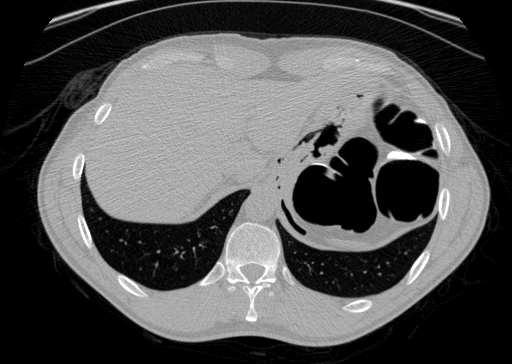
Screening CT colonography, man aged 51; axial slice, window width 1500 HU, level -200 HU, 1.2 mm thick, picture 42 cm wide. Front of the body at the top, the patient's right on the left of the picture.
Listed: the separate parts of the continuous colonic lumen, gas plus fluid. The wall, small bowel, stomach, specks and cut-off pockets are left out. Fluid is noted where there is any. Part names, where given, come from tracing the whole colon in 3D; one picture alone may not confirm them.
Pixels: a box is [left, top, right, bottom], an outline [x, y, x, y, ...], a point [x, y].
Patient prone: fluid settles along the anterior wall.
The slice lies about 18 cm above the top of the iliac crests. The open lumen of the colon shows in 3 places.
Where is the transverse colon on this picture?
On the patient's left, outline [389, 105, 396, 106, 398, 111, 387, 122, 388, 125, 392, 124, 402, 113, 410, 112, 415, 116, 412, 120, 415, 124, 428, 127, 432, 138, 431, 144, 410, 151, 385, 140, 376, 126, 375, 116], 2.4 cm wide, gas-filled; some tagged residue lies along the wall.
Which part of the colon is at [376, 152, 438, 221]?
Left colic (splenic) flexure, 4.6 cm wide, about 5% fluid, tagged bright, near 1020 HU, up to 9 mm deep, fluid at [389, 152, 414, 162].
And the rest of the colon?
Descending colon running into the left colic (splenic) flexure, on the patient's left, [293, 138, 376, 231], 4.0 cm wide, gas-filled; some tagged residue lies along the wall.